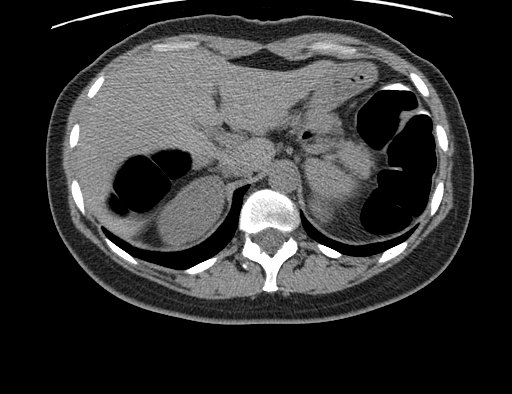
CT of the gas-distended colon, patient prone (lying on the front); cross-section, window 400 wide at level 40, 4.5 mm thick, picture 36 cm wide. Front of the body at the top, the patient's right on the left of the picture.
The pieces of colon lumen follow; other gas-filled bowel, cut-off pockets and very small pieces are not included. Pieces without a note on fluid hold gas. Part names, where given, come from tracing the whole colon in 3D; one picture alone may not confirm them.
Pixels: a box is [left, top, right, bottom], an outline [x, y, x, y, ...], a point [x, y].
Height: about 14 cm above the top of the iliac crests. Colon lumen: 4 pieces.
1. Hepatic flexure, on the patient's right: [119, 160, 168, 209]; 2.8 cm wide.
2. Hepatic flexure, on the patient's right: [157, 156, 186, 175]; 1.3 cm wide.
3. Splenic flexure running into the transverse colon, on the patient's left: outline [392, 85, 401, 85, 409, 89, 415, 99, 415, 104, 409, 108, 402, 106, 398, 109, 394, 117, 394, 129, 383, 143, 377, 146, 371, 143, 360, 130, 359, 114, 382, 91, 382, 88]; 2.5 cm wide; 5% of it is fluid, contrast-tagged, about 510 HU, up to 6 mm deep, fluid at [382, 85, 409, 92].
4. Descending colon running into the splenic flexure, on the patient's left: outline [420, 116, 430, 120, 434, 155, 424, 206, 415, 213, 400, 202, 389, 200, 408, 216, 407, 223, 395, 230, 373, 231, 363, 221, 364, 209, 380, 188, 381, 173, 405, 171, 403, 165, 390, 162, 390, 149, 408, 124]; 2.8 cm wide.
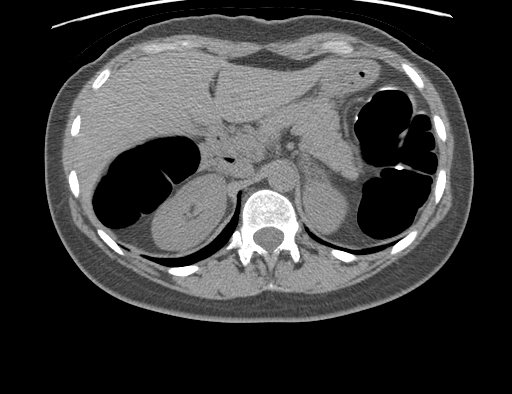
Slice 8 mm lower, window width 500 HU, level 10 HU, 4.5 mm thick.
5 separate pieces of colon lumen.
1. Hepatic flexure, on the patient's right: outline [130, 151, 145, 156, 168, 182, 170, 190, 150, 211, 145, 212, 133, 204, 138, 214, 133, 221, 110, 226, 100, 219, 95, 210, 96, 193, 104, 179, 110, 179, 112, 165]; 3.4 cm wide.
2. Hepatic flexure, on the patient's right: outline [178, 139, 188, 140, 195, 146, 198, 162, 191, 173, 175, 182, 156, 161, 143, 152, 143, 149, 145, 146, 159, 141]; 2.6 cm wide.
3. Splenic flexure running into the transverse colon, on the patient's left: outline [385, 87, 402, 93, 410, 104, 410, 113, 404, 127, 393, 138, 396, 161, 393, 164, 370, 160, 355, 130, 362, 110]; 2.9 cm wide; a little fluid, up to 4 mm deep, fluid at [383, 87, 394, 91].
4. Descending colon near the splenic flexure, on the patient's left: [358, 170, 431, 236]; 3.6 cm wide.
5. Splenic flexure, on the patient's left: outline [419, 116, 426, 117, 429, 124, 427, 128, 422, 128, 419, 132, 430, 134, 433, 139, 433, 146, 424, 150, 426, 153, 435, 156, 436, 162, 434, 170, 431, 172, 404, 161, 406, 142, 414, 120]; 1.5 cm wide.
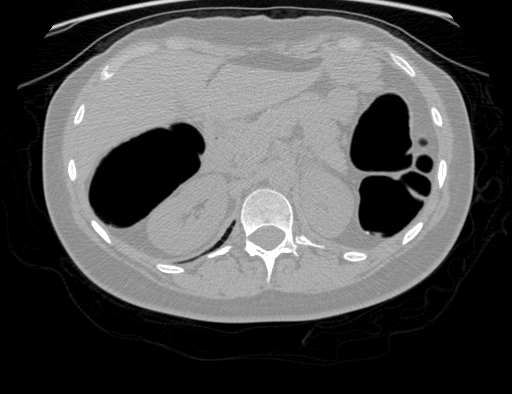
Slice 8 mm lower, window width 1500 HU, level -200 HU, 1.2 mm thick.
4 separate pieces of colon lumen.
1. Hepatic flexure, on the patient's right: outline [181, 123, 193, 127, 202, 138, 204, 147, 197, 153, 197, 170, 130, 225, 118, 226, 100, 218, 91, 205, 89, 193, 104, 158, 144, 133, 159, 128, 170, 131]; 4.9 cm wide.
2. Splenic flexure running into the transverse colon, on the patient's left: [351, 94, 411, 170]; 3.9 cm wide.
3. Descending colon near the splenic flexure, on the patient's left: [359, 172, 430, 236]; 3.7 cm wide.
4. Splenic flexure, on the patient's left: [416, 156, 431, 171]; 1.0 cm wide.